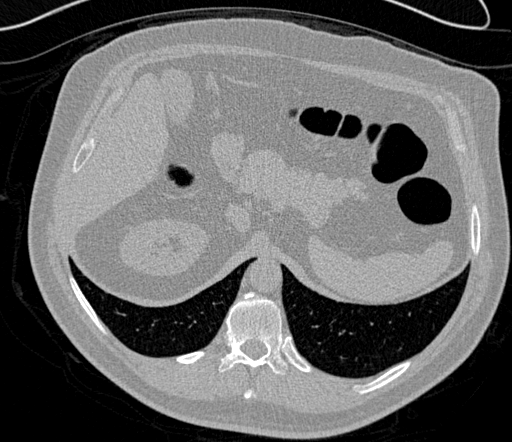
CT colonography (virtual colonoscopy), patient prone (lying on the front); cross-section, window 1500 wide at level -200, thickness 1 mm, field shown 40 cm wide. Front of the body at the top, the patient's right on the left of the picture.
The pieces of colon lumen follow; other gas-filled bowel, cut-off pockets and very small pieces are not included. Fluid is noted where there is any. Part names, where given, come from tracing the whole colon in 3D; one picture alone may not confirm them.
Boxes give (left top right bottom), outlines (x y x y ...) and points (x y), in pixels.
Level: about 17 cm above the iliac crests. The open lumen of the colon shows in 6 places.
Hepatic flexure, on the patient's right, at outline (176 167 183 169 192 177 189 180 188 184 178 184 176 182 176 179 173 178 173 176 169 173 172 170 176 170): 1.1 cm wide. Transverse colon, on the patient's left, at (300 107 341 135): 1.8 cm wide. Transverse colon, on the patient's left, at (339 115 361 137): 1.4 cm wide. Transverse colon, on the patient's left, at (368 124 380 141): 0.8 cm wide. Transverse colon, on the patient's left, at (372 124 426 182): 3.4 cm wide. Descending colon, on the patient's left, at (398 178 450 223): 3.5 cm wide.